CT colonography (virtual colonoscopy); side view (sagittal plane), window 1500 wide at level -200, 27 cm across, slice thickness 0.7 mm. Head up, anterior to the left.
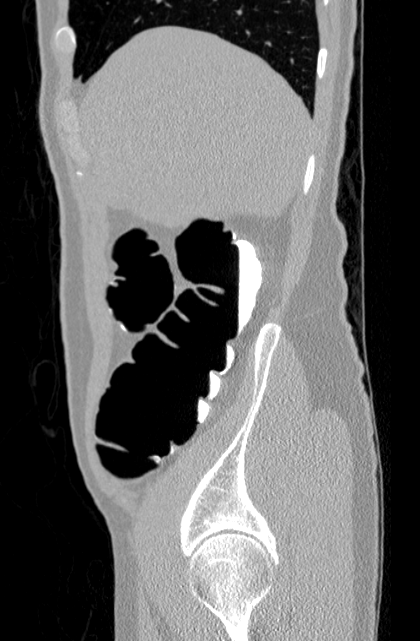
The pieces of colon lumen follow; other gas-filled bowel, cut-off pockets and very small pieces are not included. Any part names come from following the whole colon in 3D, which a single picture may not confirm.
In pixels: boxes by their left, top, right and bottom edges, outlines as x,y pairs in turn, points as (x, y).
Position: supine (lying on the back), as the fluid layers on the posterior side.
The plane lies 10 cm right of the midline. Colon lumen: 2 pieces.
Stretch from the ascending colon to the cecum at outline (198,219,221,222,223,233,234,232,237,240,252,244,261,270,255,302,240,331,225,341,233,352,229,367,208,371,219,386,215,395,197,397,208,406,206,416,183,443,168,441,171,452,146,457,156,466,120,477,102,464,97,445,129,451,96,434,101,398,114,371,136,362,132,351,146,335,180,347,157,326,170,311,190,321,176,305,186,289,211,306,219,304,198,288,225,292,213,283,188,280,180,270,176,239): 5.5 cm wide, 10% of it is fluid, tagged bright, near 1300 HU, up to 21 mm deep, fluid at (l=230, t=232, r=261, b=331), (l=223, t=344, r=233, b=372), (l=206, t=374, r=219, b=396) and (l=195, t=400, r=208, b=422). Transverse colon at (l=107, t=229, r=176, b=331): 3.2 cm wide, no fluid.